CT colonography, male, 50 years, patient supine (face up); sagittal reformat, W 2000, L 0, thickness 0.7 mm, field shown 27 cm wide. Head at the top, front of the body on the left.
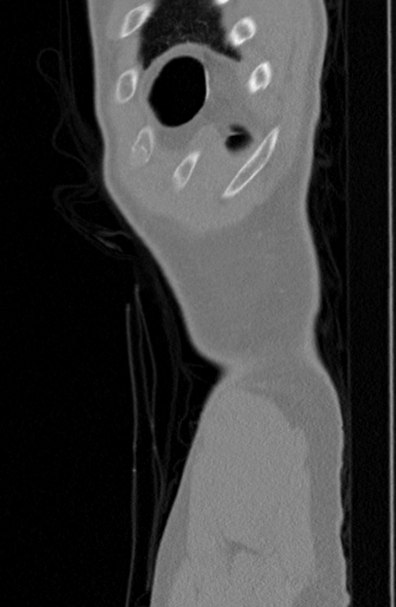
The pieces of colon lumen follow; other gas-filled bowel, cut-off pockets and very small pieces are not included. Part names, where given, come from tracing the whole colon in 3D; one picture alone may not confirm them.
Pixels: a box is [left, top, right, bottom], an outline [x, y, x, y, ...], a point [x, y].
The plane lies 14 cm left of the midline. Colon lumen: 2 pieces.
Left colic (splenic) flexure at [149, 57, 208, 125]: 3.5 cm wide, under 5% fluid, tagged bright, near 280 HU, up to 3 mm deep, fluid at [204, 72, 208, 97]. Descending colon at [229, 135, 245, 147]: 0.7 cm wide, gas-filled, no fluid.